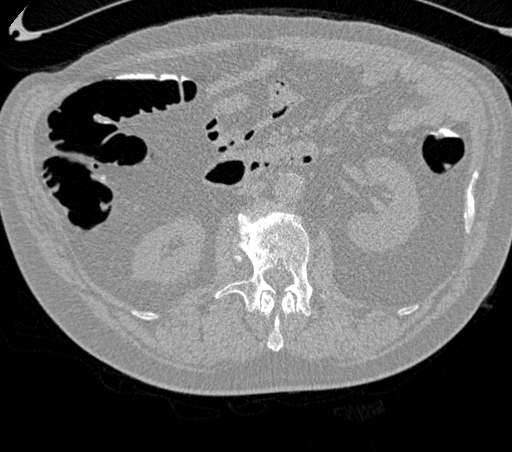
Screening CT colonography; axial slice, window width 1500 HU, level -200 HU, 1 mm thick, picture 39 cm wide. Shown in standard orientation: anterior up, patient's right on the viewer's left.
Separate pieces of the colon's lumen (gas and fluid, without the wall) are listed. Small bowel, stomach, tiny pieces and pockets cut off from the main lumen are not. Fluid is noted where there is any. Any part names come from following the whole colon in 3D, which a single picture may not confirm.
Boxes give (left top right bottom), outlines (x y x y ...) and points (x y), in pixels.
Position: prone (face down), as the fluid layers on the anterior side.
Level: about 7 cm above the top of the iliac crests. The open lumen of the colon shows in 3 places.
| Part | Side | Place | Width | Content |
| --- | --- | --- | --- | --- |
| colonic loop | on the patient's right | outline (52 157 83 165 89 171 92 181 109 189 110 199 106 202 100 200 98 204 102 212 109 209 103 220 89 228 70 220 68 215 71 210 54 195 59 190 60 183 57 181 49 186 47 181 53 175 50 171 44 176 49 168 44 168 44 164) | 2.8 cm | gas |
| colonic loop | on the patient's right | outline (138 74 183 76 195 85 194 95 185 100 183 82 178 81 179 101 166 103 162 109 152 105 151 111 146 111 140 107 137 113 120 115 118 120 99 112 92 115 95 123 116 127 100 145 117 134 134 136 146 149 141 160 132 164 119 164 118 159 103 162 93 154 57 147 65 140 51 139 53 129 48 118 53 111 62 111 60 107 67 97 97 82) | 3.1 cm | 5% of it is fluid, tagged bright, near 600 HU, up to 8 mm deep, fluid at (114 74 188 83) |
| colonic loop | on the patient's left | (423 128 463 172) | 2.4 cm | fluid fills about 15%, contrast-tagged, about 590 HU, up to 9 mm deep, fluid at (431 128 458 139) |